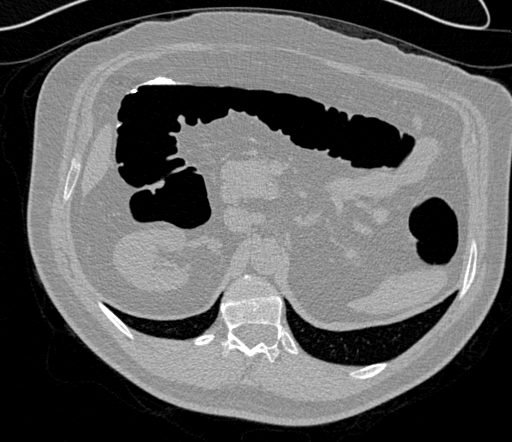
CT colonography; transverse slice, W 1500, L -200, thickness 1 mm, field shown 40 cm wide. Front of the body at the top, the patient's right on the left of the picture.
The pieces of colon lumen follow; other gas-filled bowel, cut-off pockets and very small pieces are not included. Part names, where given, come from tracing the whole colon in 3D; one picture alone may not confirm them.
In pixels: boxes by their left, top, right and bottom edges, outlines as x,y pairs in turn, points as (x, y).
Patient prone (face down): fluid settles along the front wall.
Height: about 14 cm above the iliac crests. Colon lumen: 2 pieces.
Transverse colon running into the hepatic flexure, across the midline, at outline (157,78,307,98,326,112,345,113,348,121,355,115,376,118,393,126,400,139,412,137,413,145,397,166,358,167,330,155,327,147,296,144,281,128,271,129,245,110,229,107,221,117,208,122,197,117,192,125,180,113,179,130,167,133,176,151,165,159,184,162,167,174,193,167,203,180,210,214,189,228,163,219,139,221,131,211,132,196,144,190,154,195,166,182,161,177,134,186,122,177,124,163,116,158,123,123,118,113,126,95): 4.1 cm wide, a little fluid, tagged (1030 HU), up to 6 mm deep, fluid at (l=143, t=78, r=180, b=85). Descending colon, on the patient's left, at (l=409, t=198, r=457, b=263): 3.4 cm wide, gas only.